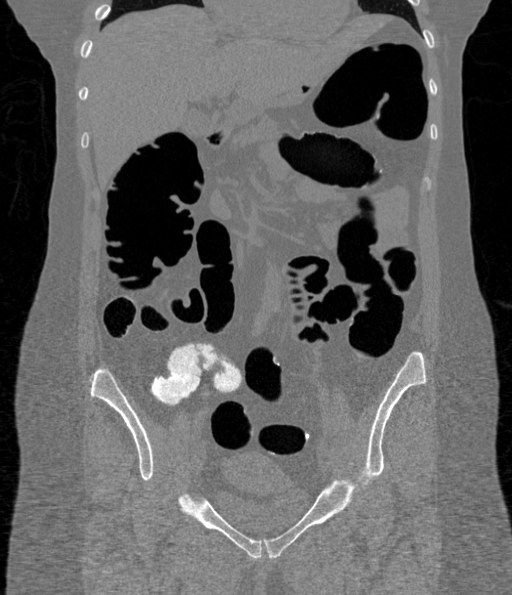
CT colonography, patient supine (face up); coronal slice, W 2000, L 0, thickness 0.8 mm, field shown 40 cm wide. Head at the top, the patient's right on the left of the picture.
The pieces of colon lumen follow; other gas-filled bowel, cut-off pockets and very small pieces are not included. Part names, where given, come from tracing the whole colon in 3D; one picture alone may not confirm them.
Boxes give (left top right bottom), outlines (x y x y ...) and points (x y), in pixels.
8 separate pieces of colon lumen.
1. Stretch from the right colic (hepatic) flexure to the cecum-ascending junction, on the patient's right: (105 133 203 288); 5.2 cm wide; filled with gas.
2. Sigmoid colon near the rectum, near the midline: (212 401 249 449); 2.8 cm wide; filled with gas.
3. Sigmoid colon, near the midline: (245 348 280 399); 2.5 cm wide; filled with gas.
4. Sigmoid colon, near the midline: (259 425 308 453); 2.2 cm wide; almost all gas.
5. Transverse colon, on the patient's left: (279 133 377 186); 3.7 cm wide; almost all gas.
6. Stretch from the descending colon to the transverse colon, on the patient's left: (314 44 427 139); 4.3 cm wide; gas-filled, no fluid.
7. Descending colon, on the patient's left: outline (363 213 368 214 366 217 376 233 374 243 367 246 368 253 380 265 381 278 390 292 402 301 399 329 391 346 379 355 350 342 354 317 369 309 367 302 371 297 365 292 372 285 350 280 338 254 342 226 356 217 360 219); 3.3 cm wide; filled with gas.
8. Descending colon, on the patient's left: (360 199 371 211); 0.7 cm wide; filled with gas.